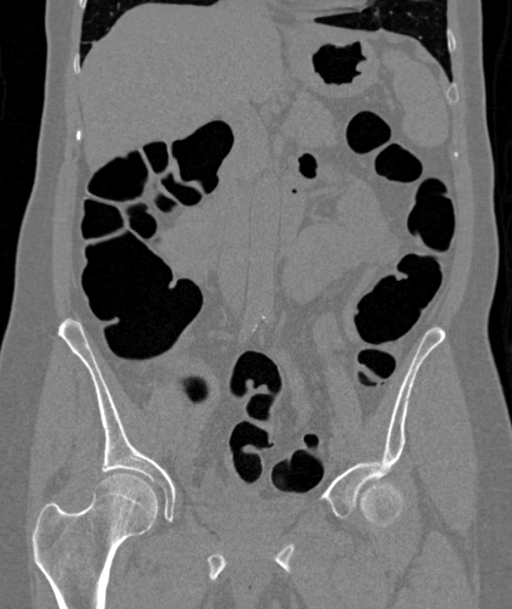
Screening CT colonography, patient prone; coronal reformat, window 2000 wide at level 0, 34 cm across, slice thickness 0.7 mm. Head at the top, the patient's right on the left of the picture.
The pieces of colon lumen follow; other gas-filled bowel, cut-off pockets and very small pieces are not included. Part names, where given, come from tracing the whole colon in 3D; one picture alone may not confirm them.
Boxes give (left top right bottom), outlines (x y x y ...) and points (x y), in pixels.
Colon lumen: 19 pieces.
1. Ascending colon near the hepatic flexure, on the patient's right: (82 199 121 237); 2.0 cm wide; gas-filled, no fluid.
2. Ascending colon near the cecum, on the patient's right: outline (127 232 168 267 169 289 179 280 188 280 201 295 197 313 169 347 146 358 127 358 114 352 105 329 117 325 120 318 115 315 100 319 92 310 82 283 88 264 86 248); 5.0 cm wide; gas-filled, no fluid.
3. Hepatic flexure running into the ascending colon, on the patient's right: (88 152 146 200); 2.6 cm wide; almost all gas.
4. Transverse colon, on the patient's right: (129 205 155 237); 1.4 cm wide; filled with gas.
5. Hepatic flexure, on the patient's right: (144 142 167 172); 1.3 cm wide; no fluid.
6. Transverse colon, on the patient's right: (157 196 174 211); 0.8 cm wide; gas-filled, no fluid.
7. Transverse colon near the hepatic flexure, on the patient's right: outline (169 175 172 176 172 180 175 184 193 188 200 194 199 200 191 204 186 204 180 201 162 183 162 180 166 179); 1.1 cm wide; gas-filled, no fluid.
8. Transverse colon running into the hepatic flexure, on the patient's right: outline (212 122 226 124 231 132 232 142 216 170 215 186 206 192 200 180 182 178 178 160 173 155 173 142 186 139 202 126); 2.9 cm wide; no fluid.
9. Cecum, on the patient's right: (188 380 205 400); 1.0 cm wide; no fluid.
10. Sigmoid colon, near the midline: outline (243 422 263 430 266 433 267 444 271 445 258 446 247 443 240 447 239 450 244 455 254 455 259 459 260 472 250 482 243 478 237 471 234 452 230 444 234 429 238 424); 1.5 cm wide; filled with gas.
11. Sigmoid colon, near the midline: outline (247 351 264 355 276 367 280 384 275 392 264 382 255 387 254 379 251 377 244 380 244 392 242 394 233 392 231 383 235 366 240 357); 1.7 cm wide; filled with gas.
12. Sigmoid colon, near the midline: (247 395 270 418); 1.3 cm wide; filled with gas.
13. Sigmoid colon, on the patient's left: outline (297 451 302 451 306 455 316 459 322 468 322 474 318 482 307 490 284 489 282 475 278 474 274 482 273 478 275 477 272 476 274 468 281 462 286 463 289 469 291 459); 2.1 cm wide; gas-filled, no fluid.
14. Sigmoid colon, on the patient's left: (304 435 317 446); 0.7 cm wide; filled with gas.
15. Transverse colon near the splenic flexure, on the patient's left: (347 112 389 152); 2.4 cm wide; gas only.
16. Transverse colon, on the patient's left: outline (409 254 420 258 429 256 435 261 441 276 439 285 419 309 417 319 407 331 387 341 367 342 355 322 360 311 358 304 383 278 393 276 396 281 406 280 409 276 399 270 398 265); 3.4 cm wide; filled with gas.
17. Sigmoid colon, on the patient's left: (359 350 394 377); 1.4 cm wide; no fluid.
18. Transverse colon, on the patient's left: (376 143 421 181); 2.0 cm wide; gas only.
19. Transverse colon, on the patient's left: (408 179 453 249); 2.7 cm wide; no fluid.